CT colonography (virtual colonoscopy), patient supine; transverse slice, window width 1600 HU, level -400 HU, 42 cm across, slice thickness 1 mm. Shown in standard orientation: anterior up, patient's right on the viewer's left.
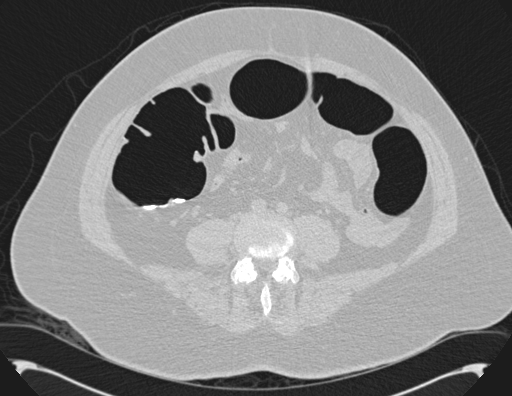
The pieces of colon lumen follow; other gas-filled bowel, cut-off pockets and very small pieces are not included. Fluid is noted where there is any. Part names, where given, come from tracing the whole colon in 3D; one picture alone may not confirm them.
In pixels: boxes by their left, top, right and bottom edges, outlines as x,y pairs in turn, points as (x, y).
Level: about 1 cm above the iliac crests. The open lumen of the colon shows in 6 places.
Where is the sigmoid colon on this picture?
Near the midline, (l=230, t=60, r=306, b=118), 4.8 cm wide; on the patient's left, outline (314,73,327,73,366,88,391,107,391,116,374,130,363,134,328,122,319,111,323,95,316,102,313,99), 3.8 cm wide.
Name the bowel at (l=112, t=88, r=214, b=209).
Ascending colon near the cecum, 5.5 cm wide, a little fluid, tagged (690 HU), up to 5 mm deep, fluid at (l=172, t=198, r=184, b=202) and (l=141, t=204, r=161, b=209).
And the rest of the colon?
Cecum, on the patient's right, (l=193, t=84, r=210, b=101), 1.1 cm wide.
Cecum, on the patient's right, (l=211, t=115, r=234, b=147), 1.5 cm wide.
Descending colon, on the patient's left, (l=373, t=127, r=425, b=214), 3.8 cm wide.
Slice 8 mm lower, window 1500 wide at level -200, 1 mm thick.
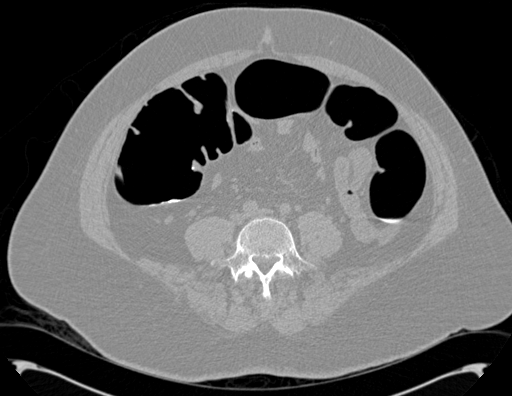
5 separate pieces of colon lumen.
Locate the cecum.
Stretch from the ascending colon to the cecum, on the patient's right, outline (211,73,225,85,230,149,222,152,217,146,217,156,210,159,206,147,200,146,204,164,193,158,190,165,193,172,201,174,199,185,180,201,162,200,151,205,124,198,115,181,124,181,118,160,129,129,140,134,132,123,142,108,156,95,173,88,192,103,193,112,199,115,203,104,182,84,195,77,205,81), 5.7 cm wide, a little fluid, tagged (760 HU), up to 4 mm deep, fluid at (l=168, t=198, r=180, b=202); near the midline, outline (233,112,239,115,248,124,250,128,251,134,247,139,241,143,237,142), 1.3 cm wide.
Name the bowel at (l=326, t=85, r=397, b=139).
Sigmoid colon, 3.3 cm wide.
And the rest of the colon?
Sigmoid colon, near the midline, (l=235, t=60, r=328, b=118), 4.8 cm wide.
Descending colon, on the patient's left, (l=370, t=130, r=425, b=223), 3.8 cm wide, a little fluid, tagged bright, near 450 HU, up to 6 mm deep, fluid at (l=380, t=217, r=400, b=223).
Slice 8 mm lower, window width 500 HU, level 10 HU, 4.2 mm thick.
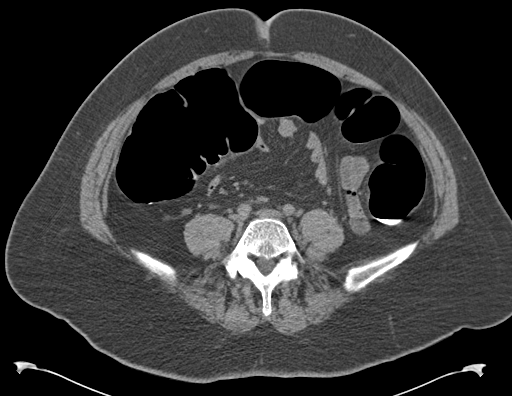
The open lumen of the colon shows in 5 places.
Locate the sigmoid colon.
Near the midline, (l=242, t=61, r=338, b=120), 4.5 cm wide; on the patient's left, outline (355,90,365,91,367,93,367,96,359,103,355,103,349,109,345,116,341,117,337,111,337,107,340,100,344,95), 1.1 cm wide; on the patient's left, (l=342, t=97, r=398, b=141), 2.9 cm wide.
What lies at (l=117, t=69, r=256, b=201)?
Stretch from the ascending colon to the cecum, 5.8 cm wide.
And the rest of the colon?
Descending colon near the sigmoid colon, on the patient's left, (l=370, t=137, r=423, b=224), 3.8 cm wide, a little fluid, contrast-tagged, about 620 HU, up to 7 mm deep, fluid at (l=378, t=217, r=399, b=224).